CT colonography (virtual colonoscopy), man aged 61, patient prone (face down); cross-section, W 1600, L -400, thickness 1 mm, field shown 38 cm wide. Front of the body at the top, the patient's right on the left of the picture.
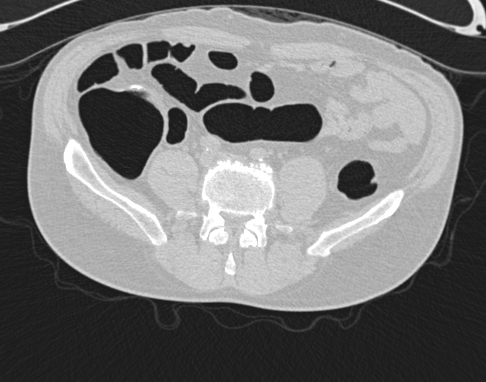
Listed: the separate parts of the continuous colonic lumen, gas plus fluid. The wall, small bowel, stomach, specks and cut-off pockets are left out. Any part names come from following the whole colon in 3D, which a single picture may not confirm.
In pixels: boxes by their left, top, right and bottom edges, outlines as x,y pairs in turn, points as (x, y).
The slice lies about 2 cm below the top of the iliac crests. 3 separate pieces of colon lumen.
1. Cecum, on the patient's right: (l=79, t=88, r=162, b=178); 5.5 cm wide; filled with gas.
2. Sigmoid colon, near the midline: (l=204, t=103, r=321, b=141); 3.0 cm wide; gas only.
3. Sigmoid-descending junction, on the patient's left: (l=338, t=161, r=376, b=198); 2.5 cm wide; gas only.